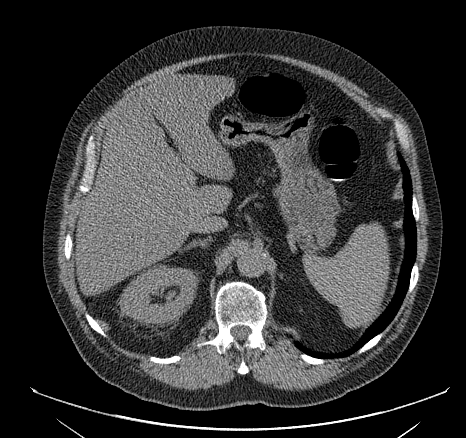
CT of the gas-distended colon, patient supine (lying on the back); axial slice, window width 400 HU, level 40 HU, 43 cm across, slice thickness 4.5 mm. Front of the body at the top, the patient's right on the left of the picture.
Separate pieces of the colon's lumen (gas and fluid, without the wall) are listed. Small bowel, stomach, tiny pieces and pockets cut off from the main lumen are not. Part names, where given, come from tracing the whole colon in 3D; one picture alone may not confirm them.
Pixels: a box is [left, top, right, bottom], an outline [x, y, x, y, ...], a point [x, y].
Height: about 12 cm above the iliac crests. Colon lumen: 3 pieces.
1. Transverse colon, on the patient's left: [241, 78, 302, 114]; 3.4 cm wide; gas only.
2. Splenic flexure, on the patient's left: [320, 126, 357, 162]; 3.1 cm wide; gas-filled, no fluid.
3. Splenic flexure, on the patient's left: [329, 164, 352, 177]; 1.1 cm wide; gas only.